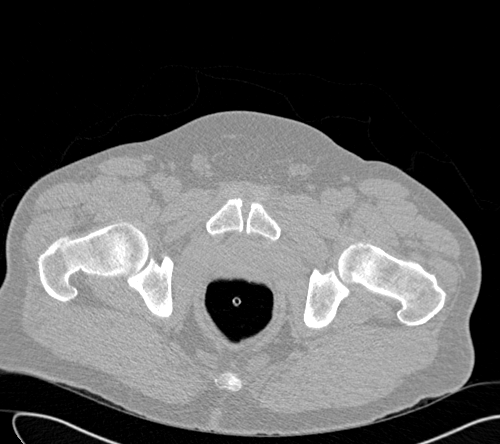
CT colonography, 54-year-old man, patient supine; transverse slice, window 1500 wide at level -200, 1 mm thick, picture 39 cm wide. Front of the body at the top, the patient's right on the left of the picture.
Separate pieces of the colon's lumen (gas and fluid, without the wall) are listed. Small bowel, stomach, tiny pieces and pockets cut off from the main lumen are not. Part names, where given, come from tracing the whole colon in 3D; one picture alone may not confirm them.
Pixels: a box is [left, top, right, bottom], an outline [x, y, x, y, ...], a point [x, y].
Level: about 16 cm below the top of the iliac crests. The open lumen of the colon shows in one place.
1. Rectum, near the midline: [205, 280, 272, 341]; 4.3 cm wide; filled with gas.